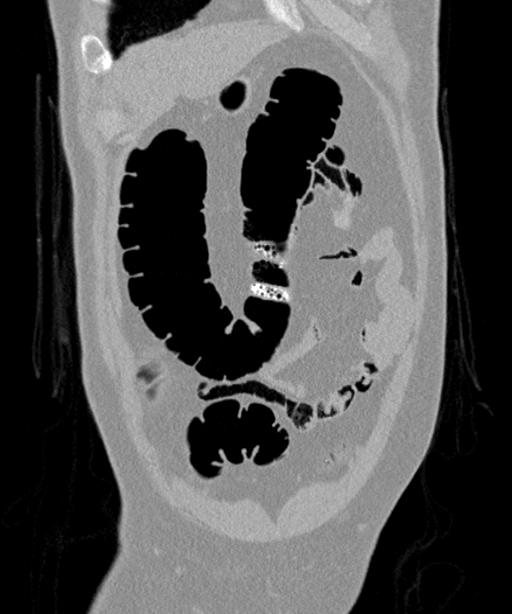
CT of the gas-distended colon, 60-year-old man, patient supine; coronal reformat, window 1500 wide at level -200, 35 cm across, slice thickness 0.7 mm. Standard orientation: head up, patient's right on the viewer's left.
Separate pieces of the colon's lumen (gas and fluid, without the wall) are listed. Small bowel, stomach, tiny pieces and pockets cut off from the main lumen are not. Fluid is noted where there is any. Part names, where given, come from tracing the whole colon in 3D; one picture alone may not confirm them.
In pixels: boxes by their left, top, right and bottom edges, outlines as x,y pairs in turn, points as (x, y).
The open lumen of the colon shows in 3 places.
Transverse colon running into the hepatic flexure, on the patient's right, at outline (168,130,183,132,203,152,199,211,209,277,202,281,214,287,219,308,225,306,232,316,223,332,231,334,238,320,254,336,263,331,244,311,249,296,274,300,252,291,254,285,271,284,257,279,255,263,277,265,286,277,288,299,274,301,289,308,279,341,261,366,233,380,201,374,200,355,192,364,180,359,167,346,172,333,160,338,144,320,153,306,140,310,131,299,129,279,144,273,131,274,124,264,124,253,140,245,123,248,118,235,130,225,119,223,121,209,134,207,121,203,121,187,126,175,138,175,126,171,134,149,143,151): 4.8 cm wide, a little fluid, tagged bright, near 370 HU, fluid at (l=252, t=284, r=288, b=300). Sigmoid colon, near the midline, at outline (230,399,238,403,236,417,239,419,243,409,247,411,251,404,268,407,274,417,271,426,278,425,277,432,285,431,283,439,287,439,287,445,277,457,264,464,254,460,259,452,258,444,249,457,247,448,242,447,239,462,229,460,220,447,217,453,222,461,209,463,219,467,217,473,207,476,197,471,191,462,189,426,194,418,203,424,207,407): 2.6 cm wide. Transverse colon near the left colic (splenic) flexure, on the patient's left, at outline (289,69,315,71,330,78,337,85,341,103,336,105,338,116,329,118,334,124,331,136,322,136,322,150,314,160,305,160,309,165,305,168,310,170,309,181,304,193,295,198,286,238,277,243,273,239,256,241,244,235,246,212,252,209,245,206,241,195,248,132,260,114,270,115,266,110,269,102,280,101,270,96,271,89,275,79,284,77,283,72): 4.4 cm wide.